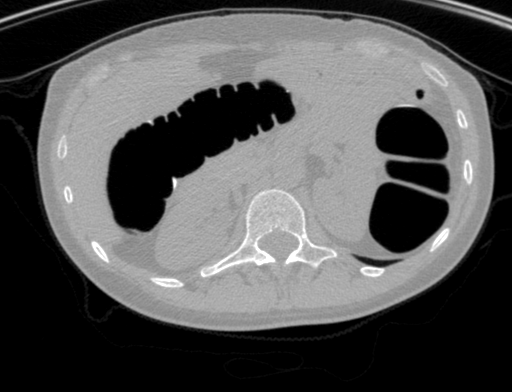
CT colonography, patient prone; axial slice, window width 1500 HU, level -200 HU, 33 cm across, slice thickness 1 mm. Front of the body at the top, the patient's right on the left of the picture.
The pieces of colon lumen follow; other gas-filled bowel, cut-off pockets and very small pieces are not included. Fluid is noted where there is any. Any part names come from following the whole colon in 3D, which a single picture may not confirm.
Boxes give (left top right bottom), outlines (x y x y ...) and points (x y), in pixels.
The slice lies about 12 cm above the top of the iliac crests. 4 separate pieces of colon lumen.
Transverse colon running into the hepatic flexure, on the patient's right, at outline (263 82 270 82 288 94 293 108 289 119 280 122 272 112 268 129 257 123 257 133 240 140 235 136 228 147 204 155 190 172 172 175 170 193 162 198 163 211 148 230 123 226 117 221 109 198 108 178 113 150 127 133 143 124 153 126 159 117 166 123 172 112 179 118 179 107 186 101 194 102 195 95 209 89 215 90 220 98 220 89 225 85 237 92 242 83 258 90): 4.0 cm wide. Splenic flexure, on the patient's left, at (370 183 447 251): 3.9 cm wide. Transverse colon near the splenic flexure, on the patient's left, at (377 108 447 158): 3.0 cm wide. Splenic flexure, on the patient's left, at outline (390 161 437 164 443 166 448 178 447 190 445 192 440 191 413 181 392 176 387 168 387 164): 1.6 cm wide.
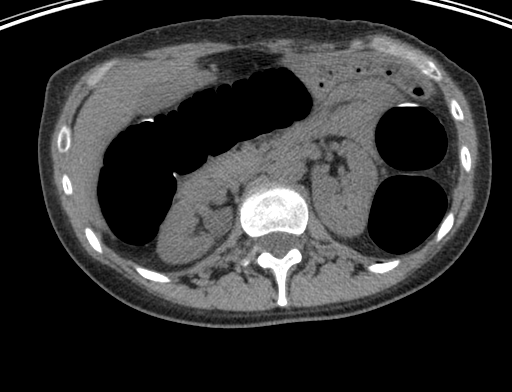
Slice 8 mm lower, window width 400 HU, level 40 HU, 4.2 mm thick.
Colon lumen: 3 pieces.
Transverse colon running into the hepatic flexure, on the patient's right, at outline (270 71 286 72 299 84 309 98 306 113 300 117 292 114 286 125 273 126 250 137 237 137 217 153 206 150 204 160 190 170 180 172 172 167 173 192 153 235 142 242 132 242 116 233 100 199 102 171 107 167 106 155 114 141 131 127 155 124 157 117 168 121 173 112 180 116 182 104 193 101 197 94 211 91 218 97 220 88 226 86 232 91 234 84 241 81 250 88 255 74 265 76): 4.7 cm wide. Descending colon near the splenic flexure, on the patient's left, at (370 177 445 252): 4.2 cm wide. Transverse colon near the splenic flexure, on the patient's left, at (377 108 445 167): 3.8 cm wide.
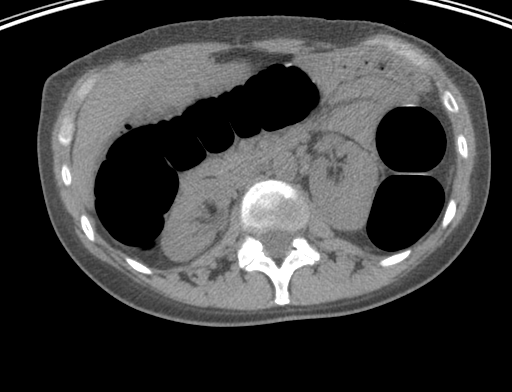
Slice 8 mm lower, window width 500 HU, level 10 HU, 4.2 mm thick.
The open lumen of the colon shows in 3 places.
Transverse colon running into the hepatic flexure, on the patient's right, at outline (274 66 281 66 287 75 295 69 311 84 316 98 313 104 305 99 306 114 271 129 257 119 256 132 240 135 224 109 232 138 219 150 210 150 192 129 204 153 198 161 177 168 164 152 159 152 163 166 175 174 176 188 168 207 158 215 162 224 157 234 134 244 118 239 98 212 96 194 99 172 103 163 110 160 112 147 136 130 169 123 203 102 217 101 237 88 244 88 252 78): 4.7 cm wide. Descending colon near the splenic flexure, on the patient's left, at (368 176 442 249): 3.9 cm wide. Transverse colon near the splenic flexure, on the patient's left, at (377 108 444 169): 4.0 cm wide.